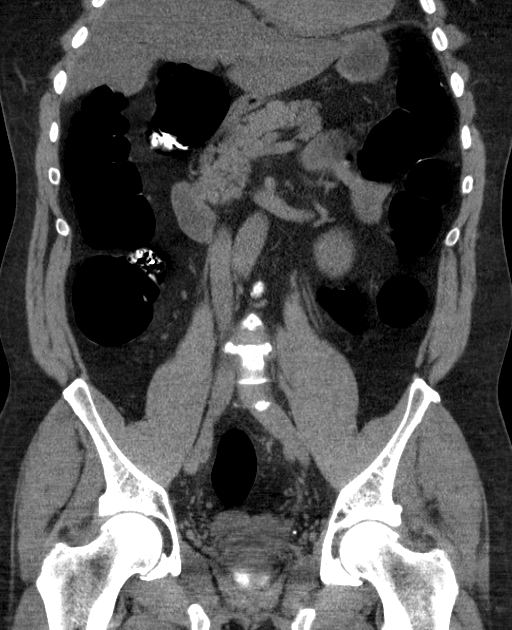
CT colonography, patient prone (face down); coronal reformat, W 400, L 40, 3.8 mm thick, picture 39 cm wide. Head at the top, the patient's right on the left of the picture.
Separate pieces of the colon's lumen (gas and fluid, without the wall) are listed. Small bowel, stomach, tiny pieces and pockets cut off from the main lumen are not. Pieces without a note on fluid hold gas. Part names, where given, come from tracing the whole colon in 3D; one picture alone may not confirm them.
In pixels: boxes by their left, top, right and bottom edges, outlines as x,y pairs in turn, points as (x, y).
The open lumen of the colon shows in 10 places.
1. Colon, on the patient's right: outline (104,88,120,100,117,113,125,121,122,131,111,132,110,137,124,138,127,144,125,157,112,158,109,163,133,166,140,186,133,195,144,199,152,216,149,236,137,244,96,246,88,241,66,172,68,140,75,118,86,111,86,99); 4.6 cm wide.
2. Colon, on the patient's right: (l=74, t=250, r=163, b=344); 4.6 cm wide; about 10% fluid, near 110 HU, fluid at (l=131, t=250, r=163, b=279).
3. Colon, on the patient's right: (l=149, t=65, r=227, b=152); 4.8 cm wide; about 20% fluid, contrast-tagged, about 420 HU, fluid at (l=149, t=119, r=191, b=148).
4. Colon, near the midline: (l=213, t=434, r=254, b=501); 3.0 cm wide.
5. Rectum, near the midline: (l=235, t=571, r=258, b=586); 0.9 cm wide; filled with fluid, about 150 HU.
6. Colon, on the patient's left: (l=331, t=291, r=362, b=322); 2.0 cm wide.
7. Colon, on the patient's left: outline (415,64,434,78,445,98,449,129,428,154,384,176,370,177,360,165,360,156,368,138,383,121,396,111,413,113,402,105,398,95,402,79); 3.8 cm wide.
8. Colon, on the patient's left: (l=379, t=278, r=425, b=325); 3.4 cm wide.
9. Colon, on the patient's left: (l=391, t=193, r=439, b=254); 3.2 cm wide.
10. Colon, on the patient's left: (l=407, t=161, r=449, b=201); 2.5 cm wide.